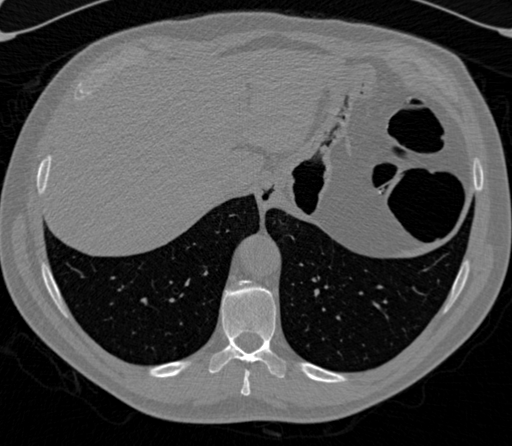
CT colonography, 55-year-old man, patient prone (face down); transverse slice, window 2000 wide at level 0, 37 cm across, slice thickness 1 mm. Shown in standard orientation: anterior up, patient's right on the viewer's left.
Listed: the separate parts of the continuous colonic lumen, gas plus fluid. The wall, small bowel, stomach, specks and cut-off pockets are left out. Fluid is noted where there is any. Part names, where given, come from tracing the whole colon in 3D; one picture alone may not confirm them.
Pixels: a box is [left, top, right, bottom], an outline [x, y, x, y, ...], a point [x, y].
Height: about 20 cm above the top of the iliac crests. 3 separate pieces of colon lumen.
| Part | Side | Place | Width |
| --- | --- | --- | --- |
| splenic flexure | on the patient's left | [373, 164, 396, 186] | 1.3 cm |
| splenic flexure | on the patient's left | [388, 108, 443, 152] | 3.0 cm |
| descending colon running into the splenic flexure | on the patient's left | [388, 169, 463, 241] | 4.6 cm |
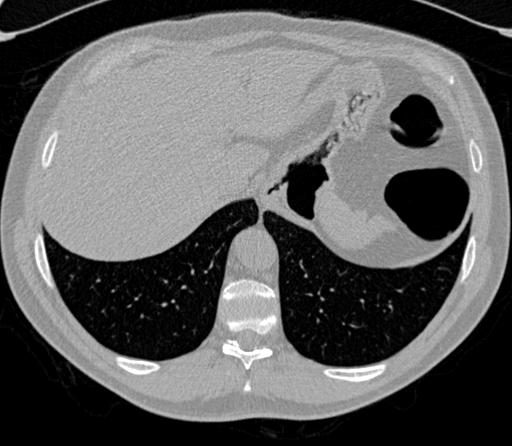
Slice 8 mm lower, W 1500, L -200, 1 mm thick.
Colon lumen: 2 pieces.
| Part | Side | Place | Width |
| --- | --- | --- | --- |
| descending colon running into the splenic flexure | on the patient's left | [385, 169, 468, 239] | 4.8 cm |
| splenic flexure | on the patient's left | [391, 95, 441, 146] | 2.7 cm |
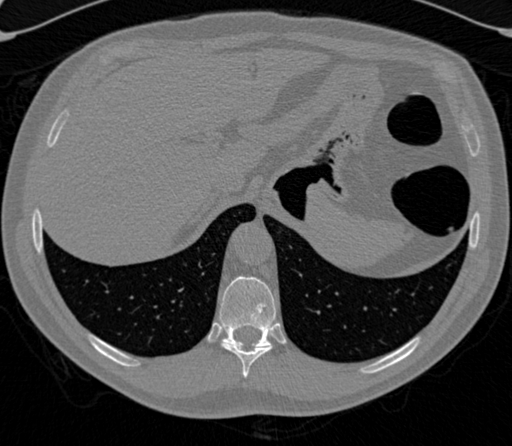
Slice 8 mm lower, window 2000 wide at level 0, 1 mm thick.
The open lumen of the colon shows in 2 places.
| Part | Side | Place | Width |
| --- | --- | --- | --- |
| transverse colon near the splenic flexure | on the patient's left | [388, 96, 440, 144] | 3.3 cm |
| descending colon near the splenic flexure | on the patient's left | [392, 166, 468, 235] | 4.4 cm |